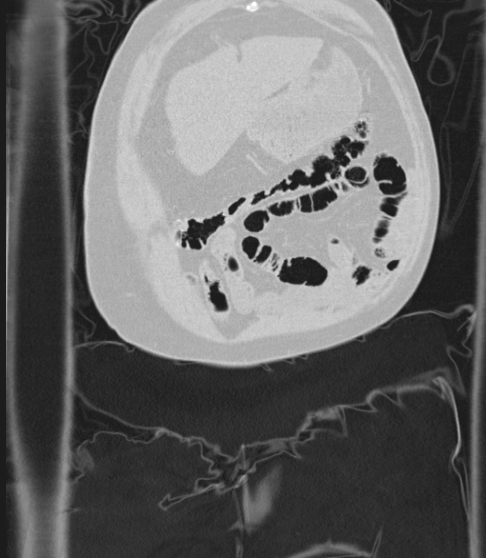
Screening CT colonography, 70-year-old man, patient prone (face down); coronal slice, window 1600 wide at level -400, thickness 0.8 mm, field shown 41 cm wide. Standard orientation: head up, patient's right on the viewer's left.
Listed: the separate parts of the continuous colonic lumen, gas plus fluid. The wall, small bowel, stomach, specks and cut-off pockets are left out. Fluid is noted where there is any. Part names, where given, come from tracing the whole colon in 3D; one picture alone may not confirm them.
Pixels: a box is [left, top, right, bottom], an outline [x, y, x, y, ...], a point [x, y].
Colon lumen: 4 pieces.
| Part | Side | Place | Width |
| --- | --- | --- | --- |
| transverse colon | on the patient's right | outline [219, 214, 223, 216, 223, 222, 218, 225, 214, 230, 208, 232, 208, 235, 205, 238, 205, 243, 200, 237, 197, 238, 200, 248, 192, 248, 187, 239, 184, 241, 185, 246, 182, 246, 182, 238, 188, 235, 185, 232, 190, 226, 190, 220, 192, 219, 196, 223, 203, 224, 204, 220, 211, 219] | 1.3 cm |
| transverse colon | near the midline | [229, 198, 244, 213] | 0.4 cm |
| transverse colon | near the midline | [252, 191, 265, 203] | 0.6 cm |
| transverse colon near the left colic (splenic) flexure | on the patient's left | outline [345, 137, 349, 144, 359, 142, 363, 148, 353, 157, 350, 151, 345, 151, 349, 161, 344, 166, 339, 164, 336, 167, 336, 171, 339, 171, 335, 173, 337, 175, 332, 178, 332, 172, 327, 170, 324, 172, 325, 180, 319, 184, 312, 186, 299, 183, 292, 189, 276, 188, 270, 194, 283, 180, 289, 185, 292, 182, 289, 176, 294, 171, 301, 170, 306, 177, 310, 177, 315, 171, 314, 163, 320, 157, 333, 160, 336, 157, 336, 144] | 1.2 cm |